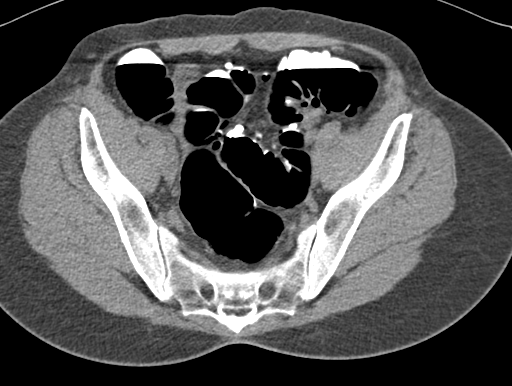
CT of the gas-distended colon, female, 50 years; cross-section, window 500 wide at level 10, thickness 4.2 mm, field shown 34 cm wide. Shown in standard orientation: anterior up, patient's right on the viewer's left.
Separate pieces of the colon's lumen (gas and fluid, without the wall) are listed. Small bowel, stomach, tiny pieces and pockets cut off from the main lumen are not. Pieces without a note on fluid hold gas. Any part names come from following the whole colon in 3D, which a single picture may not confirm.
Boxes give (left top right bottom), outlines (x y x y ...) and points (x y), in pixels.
The fluid lies against the front wall of the bowel, so the patient is prone (face down).
The slice lies about 7 cm below the iliac crests. Colon lumen: 10 pieces.
1. Cecum, on the patient's right: (118 49 171 116); 2.9 cm wide; about 20% fluid, contrast-tagged, about 1050 HU, up to 12 mm deep, fluid at (120 49 160 66).
2. Sigmoid colon near the rectum, near the midline: outline (200 152 208 155 250 196 251 205 242 213 243 219 259 210 279 220 280 230 259 256 244 259 216 250 184 213 183 169 187 160); 3.9 cm wide.
3. Sigmoid colon, on the patient's right: outline (215 71 224 71 226 73 225 81 241 99 240 105 231 114 222 114 220 109 215 106 193 102 187 93 192 85 197 84 209 73); 2.0 cm wide; fluid fills about 10%, tagged bright, near 1020 HU, up to 7 mm deep, fluid at (206 71 227 80).
4. Sigmoid colon, on the patient's right: (187 112 217 140); 1.6 cm wide.
5. Sigmoid colon, near the midline: outline (237 125 242 127 244 137 258 147 261 155 270 153 287 174 292 169 306 176 305 193 298 201 288 206 266 202 255 195 251 186 229 166 223 152 225 139 227 133); 2.5 cm wide; fluid fills about 5%, contrast-tagged, about 980 HU, up to 10 mm deep, fluid at (227 125 244 139).
6. Sigmoid colon, near the midline: (230 66 253 91); 0.9 cm wide; almost all gas.
7. Sigmoid colon, near the midline: (270 105 300 122); 0.9 cm wide.
8. Sigmoid colon, on the patient's left: outline (295 51 327 53 331 58 355 65 358 75 367 74 372 78 375 84 373 92 367 100 356 104 352 114 348 115 346 113 353 102 348 101 338 110 327 107 321 97 323 88 319 85 313 93 308 85 304 89 297 79 290 77 288 82 299 93 293 96 277 91 275 85 280 78 282 60); 2.5 cm wide; 30% of it is fluid, tagged bright, near 1000 HU, up to 14 mm deep, fluid at (279 51 356 72).
9. Sigmoid colon, near the midline: (281 132 300 145); 0.9 cm wide; gas-filled; some tagged residue lies along the wall.
10. Sigmoid colon, on the patient's left: (283 150 308 171); 0.9 cm wide.
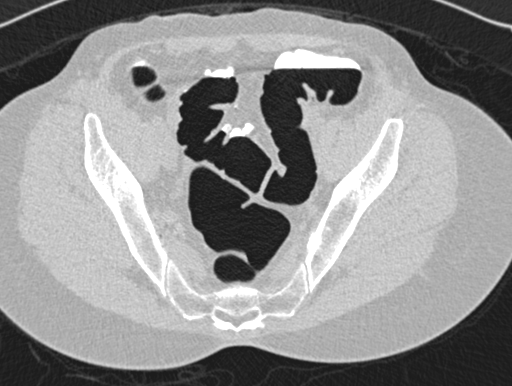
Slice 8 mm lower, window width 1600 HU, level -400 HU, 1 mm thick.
The open lumen of the colon shows in 5 places.
1. Cecum, on the patient's right: (133 61 154 85); 1.1 cm wide; 20% of it is fluid, tagged (390 HU), up to 5 mm deep, fluid at (134 61 147 68).
2. Cecum, on the patient's right: (147 86 163 99); 0.7 cm wide.
3. Sigmoid colon, on the patient's right: outline (228 68 237 85 235 96 232 101 207 106 222 114 202 141 207 143 226 124 241 128 248 123 250 140 270 161 255 192 212 161 195 160 185 153 188 145 178 141 177 132 183 120 181 96 203 79 206 71); 2.8 cm wide; fluid fills about 10%, tagged bright, near 1030 HU, up to 11 mm deep, fluid at (204 68 233 79) and (222 123 250 139).
4. Sigmoid colon near the rectum, near the midline: outline (198 168 211 171 245 193 248 198 240 204 241 209 256 204 278 212 289 224 284 239 263 267 253 269 250 279 223 280 215 272 220 257 234 256 252 266 242 249 212 248 193 224 190 179); 3.3 cm wide.
5. Sigmoid colon, near the midline: outline (298 50 351 60 358 66 360 78 356 92 345 103 331 102 335 91 332 88 319 100 316 90 301 82 306 98 295 98 301 113 296 127 307 136 316 177 308 196 290 204 264 196 272 174 275 171 282 178 287 166 280 159 280 148 262 111 261 97 265 75 274 70 278 58); 2.3 cm wide; 15% of it is fluid, tagged (1020 HU), up to 14 mm deep, fluid at (274 50 358 70).
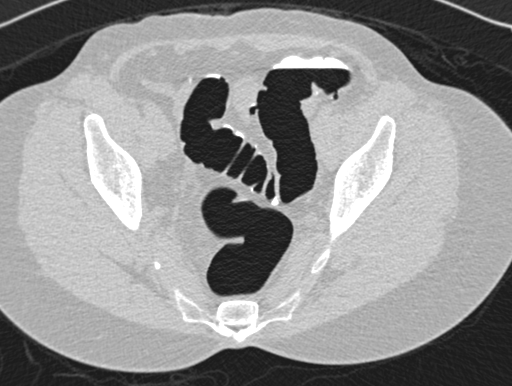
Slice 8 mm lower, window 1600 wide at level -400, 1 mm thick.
Colon lumen: 5 pieces.
1. Sigmoid colon, on the patient's right: outline (209 74 217 74 223 79 227 84 227 94 221 116 209 118 207 122 213 131 222 129 226 124 231 126 234 136 236 132 243 136 234 156 221 171 205 166 202 161 194 161 185 153 186 142 181 138 186 104 198 84); 2.4 cm wide; a little fluid, tagged (670 HU), up to 4 mm deep, fluid at (208 74 219 79).
2. Upper rectum or lowest sigmoid colon, near the midline: outline (224 188 235 193 232 204 250 202 260 209 279 212 292 227 285 250 259 288 251 292 220 294 207 279 215 255 226 245 241 245 245 241 242 234 215 233 203 215 206 197 213 190); 3.2 cm wide.
3. Sigmoid colon, near the midline: outline (246 144 254 149 249 160 252 161 255 157 261 156 265 163 266 173 259 191 254 189 258 184 257 182 247 184 242 181 246 168 248 167 246 165 235 177 227 173); 1.3 cm wide.
4. Sigmoid colon, near the midline: outline (289 57 335 59 346 66 348 80 330 92 312 80 310 94 298 100 316 170 311 187 285 202 280 194 282 175 277 169 277 150 264 132 259 109 256 107 253 113 250 109 258 104 259 92 268 89 264 81 269 72); 2.7 cm wide; 10% of it is fluid, tagged bright, near 1060 HU, up to 9 mm deep, fluid at (273 57 346 70).
5. Sigmoid colon, near the midline: (266 177 274 198); 0.5 cm wide.